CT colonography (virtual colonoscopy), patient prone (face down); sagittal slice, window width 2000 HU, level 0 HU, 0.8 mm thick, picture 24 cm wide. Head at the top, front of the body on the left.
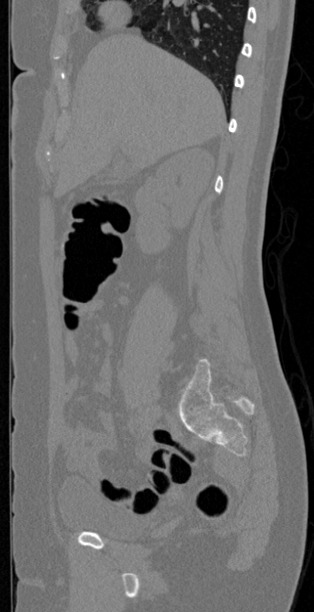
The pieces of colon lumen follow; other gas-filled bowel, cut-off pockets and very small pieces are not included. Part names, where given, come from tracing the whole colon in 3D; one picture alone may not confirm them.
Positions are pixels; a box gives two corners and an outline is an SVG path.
The plane lies 4 cm right of the midline. The open lumen of the colon shows in 3 places.
1. Transverse colon: outline M68 305L75 307L70 312L77 316V324L72 329L69 328L67 325L65 321V315H59L57 309L58 306H61L65 314V307Z; 0.9 cm wide; about 20% fluid, up to 6 mm deep, fluid at x1=57 y1=306 x2=64 y2=315.
2. Transverse colon running into the right colic (hepatic) flexure: outline M94 200L123 207L129 221L124 231L117 230L108 220L100 223L104 234L119 238L121 252L111 259L114 270L98 283L91 298L83 302L63 293L65 245L70 240L69 233L76 230L73 223L84 221L82 217L73 216V209L88 202L98 207Z; 3.6 cm wide; filled with gas.
3. Rectum: x1=197 y1=486 x2=226 y2=515; 2.0 cm wide; no fluid.